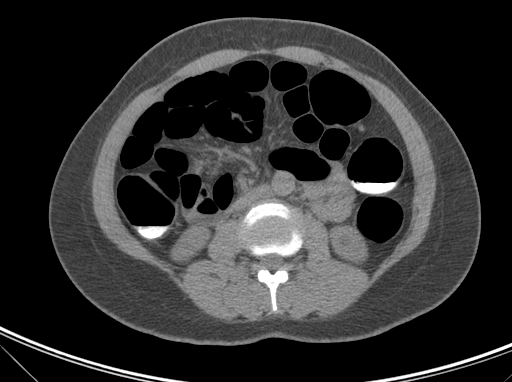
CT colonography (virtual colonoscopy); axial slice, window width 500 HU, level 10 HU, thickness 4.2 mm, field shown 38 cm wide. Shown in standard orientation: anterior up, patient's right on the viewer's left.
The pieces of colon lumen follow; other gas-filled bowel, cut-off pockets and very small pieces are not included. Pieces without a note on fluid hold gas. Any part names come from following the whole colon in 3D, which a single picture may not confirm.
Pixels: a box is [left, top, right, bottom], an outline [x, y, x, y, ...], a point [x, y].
The fluid lies against the posterior wall of the bowel, so the patient is supine (lying on the back).
The slice lies about 7 cm above the iliac crests. The open lumen of the colon shows in 5 places.
Ascending colon, on the patient's right, at [119, 177, 172, 238]: 3.0 cm wide, 20% of it is fluid, contrast-tagged, about 340 HU, up to 12 mm deep, fluid at [133, 223, 168, 238]. Ascending colon, on the patient's right, at outline [155, 173, 160, 173, 173, 179, 176, 184, 176, 193, 174, 196, 169, 193, 153, 176]: 0.9 cm wide. Transverse colon, on the patient's left, at [311, 71, 368, 123]: 3.4 cm wide. Transverse colon, on the patient's left, at [349, 144, 400, 192]: 3.5 cm wide, 20% of it is fluid, tagged (510 HU), up to 11 mm deep, fluid at [351, 178, 396, 192]. Descending colon, on the patient's left, at [359, 199, 400, 240]: 2.7 cm wide.
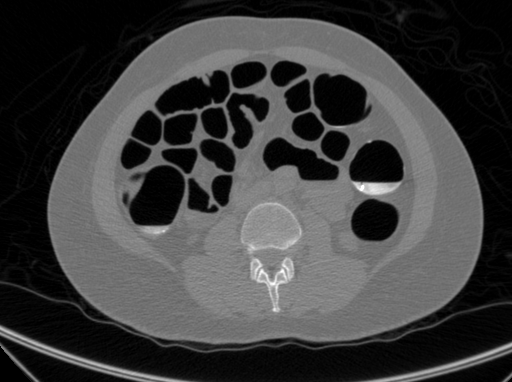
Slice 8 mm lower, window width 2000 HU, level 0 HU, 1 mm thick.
The open lumen of the colon shows in 4 places.
Ascending colon, on the patient's right, at [130, 166, 183, 234]: 3.1 cm wide, about 10% fluid, tagged (300 HU), up to 9 mm deep, fluid at [136, 223, 169, 234]. Transverse colon, on the patient's left, at [314, 74, 369, 124]: 3.4 cm wide. Transverse colon, on the patient's left, at [350, 141, 402, 194]: 3.7 cm wide, about 25% fluid, contrast-tagged, about 620 HU, up to 12 mm deep, fluid at [352, 179, 400, 194]. Descending colon, on the patient's left, at [352, 200, 397, 239]: 2.9 cm wide.
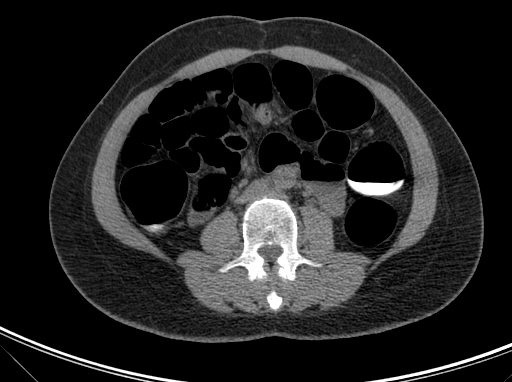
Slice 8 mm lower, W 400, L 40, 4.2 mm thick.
4 separate pieces of colon lumen.
Ascending colon, on the patient's right, at [122, 162, 185, 220]: 4.0 cm wide. Transverse colon, on the patient's left, at [318, 76, 372, 128]: 3.3 cm wide. Descending colon, on the patient's left, at [346, 199, 393, 244]: 3.1 cm wide. Transverse colon, on the patient's left, at [349, 151, 400, 194]: 3.2 cm wide, 30% of it is fluid, tagged bright, near 570 HU, up to 13 mm deep, fluid at [349, 177, 400, 194].